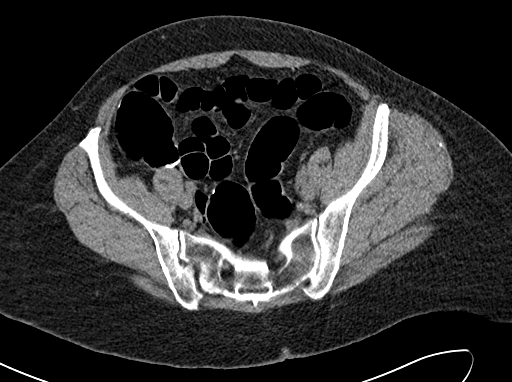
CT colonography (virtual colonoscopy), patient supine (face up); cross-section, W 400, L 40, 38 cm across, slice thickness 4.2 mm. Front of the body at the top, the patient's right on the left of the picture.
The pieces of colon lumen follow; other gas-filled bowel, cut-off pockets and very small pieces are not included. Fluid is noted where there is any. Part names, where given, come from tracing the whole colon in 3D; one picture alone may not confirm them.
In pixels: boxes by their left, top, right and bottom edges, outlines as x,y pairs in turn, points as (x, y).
Level: about 7 cm below the top of the iliac crests. The open lumen of the colon shows in 5 places.
| Part | Side | Place | Width | Content |
| --- | --- | --- | --- | --- |
| cecum | on the patient's right | (l=117, t=93, r=176, b=165) | 3.7 cm | gas-filled; some tagged residue lies along the wall |
| sigmoid colon | near the midline | (l=208, t=183, r=253, b=235) | 2.8 cm | gas |
| sigmoid colon | near the midline | outline (281,117,292,120,296,126,297,136,294,144,286,156,278,160,279,168,275,173,251,179,246,170,250,149,262,129,275,118) | 2.6 cm | gas |
| sigmoid colon | near the midline | (l=253, t=182, r=289, b=215) | 1.7 cm | gas |
| sigmoid colon near the descending colon | on the patient's left | (l=300, t=93, r=347, b=128) | 2.0 cm | gas |